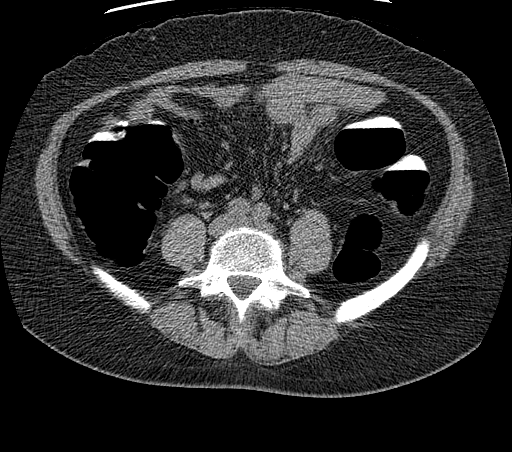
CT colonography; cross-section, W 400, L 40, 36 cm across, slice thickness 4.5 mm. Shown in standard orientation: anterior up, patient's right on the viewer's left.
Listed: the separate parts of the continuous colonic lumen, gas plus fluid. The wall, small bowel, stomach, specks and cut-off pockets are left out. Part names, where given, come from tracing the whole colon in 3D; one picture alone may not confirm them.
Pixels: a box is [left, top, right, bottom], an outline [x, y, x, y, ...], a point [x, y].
Position: prone (face down), as the fluid layers on the anterior side.
The slice lies about 1 cm below the top of the iliac crests. Colon lumen: 5 pieces.
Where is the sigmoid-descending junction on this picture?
Descending colon near the sigmoid colon, on the patient's left, [334, 250, 379, 281], 2.1 cm wide, no fluid; on the patient's left, [347, 217, 379, 246], 1.9 cm wide, filled with gas; sigmoid colon near the descending colon, on the patient's left, [383, 155, 427, 198], 2.3 cm wide, fluid fills about 30%, tagged (350 HU), up to 13 mm deep, fluid at [390, 155, 426, 172].
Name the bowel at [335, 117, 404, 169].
Sigmoid colon, 3.4 cm wide, about 20% fluid, contrast-tagged, about 340 HU, up to 10 mm deep, fluid at [343, 117, 400, 130].
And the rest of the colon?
Ascending colon near the cecum, on the patient's right, outline [153, 120, 164, 123, 179, 154, 181, 170, 170, 182, 155, 171, 151, 173, 166, 188, 162, 195, 156, 194, 156, 207, 137, 198, 134, 201, 140, 212, 153, 216, 144, 246, 137, 251, 104, 255, 100, 249, 106, 245, 89, 235, 78, 212, 71, 187, 72, 173, 76, 168, 95, 172, 91, 165, 95, 158, 84, 156, 84, 152, 96, 133, 118, 133, 123, 142, 131, 131], 4.1 cm wide, fluid fills about 5%, contrast-tagged, about 280 HU, up to 8 mm deep, fluid at [145, 120, 164, 126] and [90, 132, 122, 143].